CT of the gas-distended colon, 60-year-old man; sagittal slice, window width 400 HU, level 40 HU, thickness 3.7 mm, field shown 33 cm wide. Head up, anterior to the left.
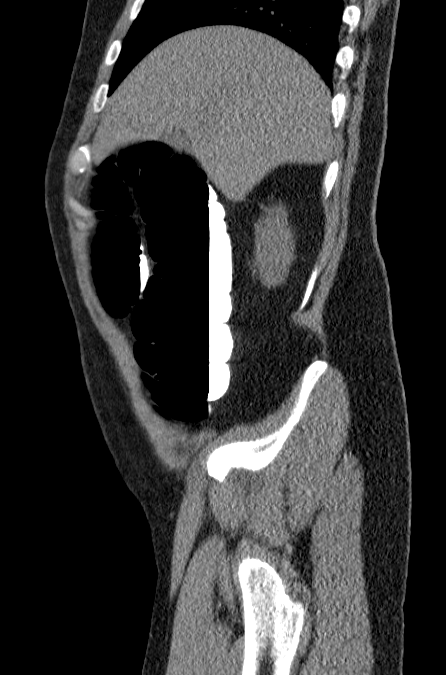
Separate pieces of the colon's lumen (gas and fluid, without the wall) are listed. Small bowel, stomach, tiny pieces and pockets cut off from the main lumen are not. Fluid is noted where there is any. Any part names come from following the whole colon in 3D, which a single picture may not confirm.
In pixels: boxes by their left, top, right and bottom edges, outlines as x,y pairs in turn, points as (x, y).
The fluid lies against the back wall of the bowel, so the patient is supine.
The plane lies 11 cm right of the midline. The open lumen of the colon shows in 6 places.
| Part | Place | Width | Content |
| --- | --- | --- | --- |
| right colic (hepatic) flexure | (l=94, t=178, r=123, b=187) | 0.6 cm | gas |
| transverse colon | (l=94, t=217, r=147, b=304) | 3.8 cm | 5% of it is fluid, contrast-tagged, about 960 HU, up to 8 mm deep, fluid at (l=137, t=255, r=147, b=285) |
| transverse colon running into the right colic (hepatic) flexure | (l=97, t=189, r=130, b=213) | 1.5 cm | gas |
| right colic (hepatic) flexure | (l=100, t=164, r=120, b=179) | 0.8 cm | gas |
| transverse colon | (l=108, t=306, r=126, b=314) | 0.6 cm | gas |
| ascending colon near the right colic (hepatic) flexure | (l=119, t=146, r=232, b=419) | 5.5 cm | 20% of it is fluid, tagged (1150 HU), up to 21 mm deep, fluid at (l=205, t=185, r=232, b=399) |